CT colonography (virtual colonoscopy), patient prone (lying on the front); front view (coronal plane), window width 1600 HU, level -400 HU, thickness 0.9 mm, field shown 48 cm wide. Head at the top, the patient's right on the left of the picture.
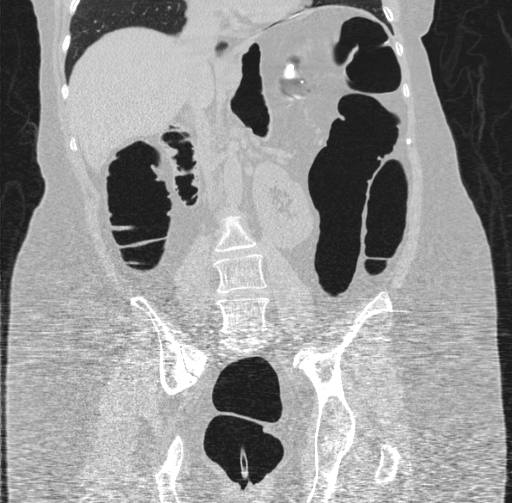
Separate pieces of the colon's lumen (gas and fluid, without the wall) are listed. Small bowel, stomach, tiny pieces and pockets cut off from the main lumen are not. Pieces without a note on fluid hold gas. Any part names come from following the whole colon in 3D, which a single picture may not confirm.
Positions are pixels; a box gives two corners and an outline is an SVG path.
Colon lumen: 9 pieces.
1. Colon, on the patient's right: x1=107 y1=141 x2=170 y2=244; 5.0 cm wide.
2. Colon, on the patient's right: outline M162 240H164L162 244V252L157 262L150 268L141 269L130 266L129 265H144L145 263L143 261L142 262L137 260H125L123 257L124 255L121 251L122 248H136Z; 1.8 cm wide.
3. Rectum, near the midline: outline M221 415L261 426V431L277 439L282 447L280 460L254 483L249 478L246 452L242 445L240 447L238 457L242 478L238 479L247 480L243 488L207 455L204 447L210 422Z; 3.6 cm wide.
4. Colon, across the midline: x1=213 y1=357 x2=281 y2=421; 5.2 cm wide.
5. Colon, on the patient's left: outline M317 31H326V33L323 36V39L318 46V48L321 50V53L310 55L307 54L302 43L304 40L308 39L312 34Z; 1.4 cm wide; part gas, part fluid.
6. Colon, on the patient's left: outline M355 94L373 98L391 113L397 120V136L389 152L376 156L379 164L366 180L354 271L346 288L332 295L320 283L315 267L321 220L308 179L316 156L327 146L333 122L345 120L338 109L339 101Z; 5.4 cm wide.
7. Colon, on the patient's left: x1=335 y1=17 x2=400 y2=92; 4.3 cm wide.
8. Colon, on the patient's left: x1=365 y1=160 x2=406 y2=257; 3.5 cm wide.
9. Colon, on the patient's left: x1=365 y1=260 x2=385 y2=273; 1.2 cm wide.